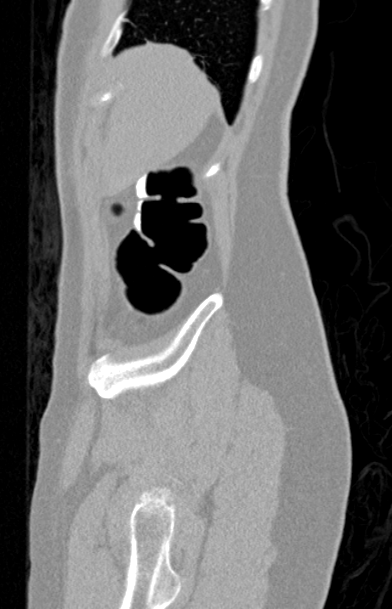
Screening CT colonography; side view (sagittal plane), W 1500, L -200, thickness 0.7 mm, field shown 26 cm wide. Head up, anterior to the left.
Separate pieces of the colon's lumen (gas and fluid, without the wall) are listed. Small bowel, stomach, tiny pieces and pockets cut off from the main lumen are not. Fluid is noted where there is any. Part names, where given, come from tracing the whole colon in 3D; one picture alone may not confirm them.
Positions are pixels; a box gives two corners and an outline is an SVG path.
Patient prone (face down): fluid settles along the anterior wall.
The plane lies 11 cm right of the midline. One piece of colon lumen.
1. Ascending colon near the hepatic flexure: outline M177 168L188 170L195 193L177 196L175 201L199 205V217L188 221L204 225L206 246L187 271L157 264L179 282L180 288L167 308L146 313L134 307L127 296L128 286L117 268V253L132 230L149 247L155 246L152 238L137 230L134 220L142 212L138 209L140 201H160L162 196H138L137 181L144 174L169 173Z; 3.0 cm wide; about 5% fluid, tagged bright, near 950 HU, up to 9 mm deep, fluid at x1=136 y1=174 x2=148 y2=196 and x1=134 y1=213 x2=141 y2=230.